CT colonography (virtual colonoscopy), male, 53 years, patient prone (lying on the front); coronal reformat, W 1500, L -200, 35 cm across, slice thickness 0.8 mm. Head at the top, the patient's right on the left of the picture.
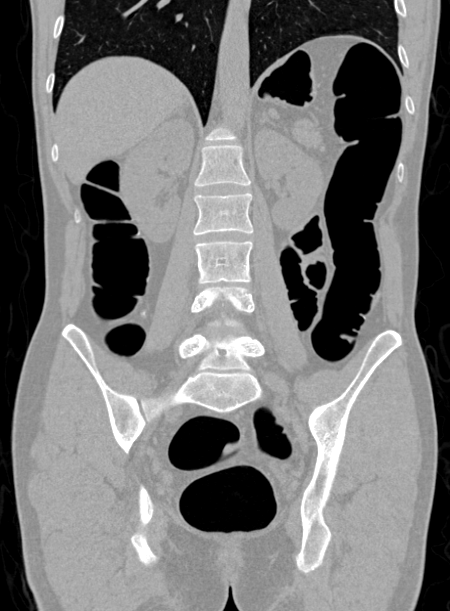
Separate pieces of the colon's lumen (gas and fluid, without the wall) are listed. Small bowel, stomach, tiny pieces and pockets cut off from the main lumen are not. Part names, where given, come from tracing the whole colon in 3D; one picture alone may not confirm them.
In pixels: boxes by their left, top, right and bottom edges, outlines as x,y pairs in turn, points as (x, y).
Colon lumen: 8 pieces.
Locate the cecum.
On the patient's right, (l=106, t=324, r=144, b=355), 2.4 cm wide, gas only.
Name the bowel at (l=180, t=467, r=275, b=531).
Rectum, 4.9 cm wide, gas only.
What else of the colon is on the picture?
Right colic (hepatic) flexure running into the ascending colon, on the patient's right, (l=81, t=184, r=130, b=219), 2.3 cm wide, no fluid.
Right colic (hepatic) flexure, on the patient's right, (l=87, t=161, r=118, b=190), 1.8 cm wide, gas only.
Ascending colon near the cecum, on the patient's right, (l=92, t=223, r=148, b=318), 4.3 cm wide, gas-filled, no fluid.
Rectum, near the midline, (l=169, t=417, r=238, b=469), 3.7 cm wide, no fluid.
Sigmoid colon, on the patient's left, outline (260,408,267,410,274,418,274,423,282,428,280,432,285,435,290,445,290,453,286,458,281,459,261,448,254,423,255,412), 2.0 cm wide, no fluid.
Descending colon running into the splenic flexure, on the patient's left, outline (360,43,371,45,392,64,400,87,399,106,397,112,384,118,398,117,401,132,381,198,375,203,372,218,362,220,372,225,379,262,378,286,368,295,368,310,358,313,363,321,358,330,351,329,356,335,338,336,349,344,353,342,351,349,341,358,330,360,319,355,312,343,312,333,322,318,336,269,325,198,343,152,359,142,357,138,345,140,335,129,336,100,346,94,336,95,333,85,346,54), 4.3 cm wide, filled with gas.